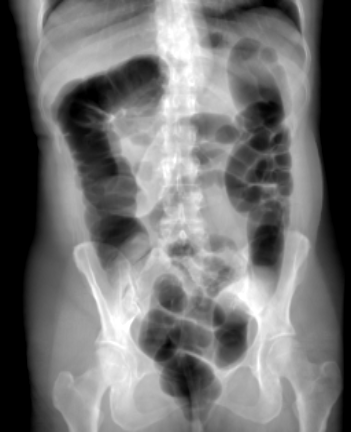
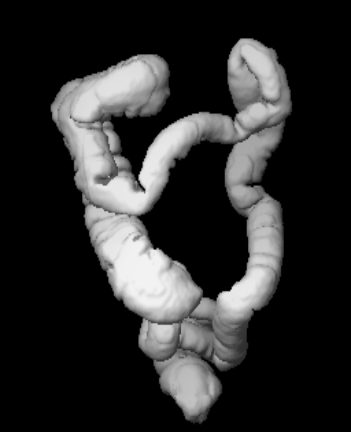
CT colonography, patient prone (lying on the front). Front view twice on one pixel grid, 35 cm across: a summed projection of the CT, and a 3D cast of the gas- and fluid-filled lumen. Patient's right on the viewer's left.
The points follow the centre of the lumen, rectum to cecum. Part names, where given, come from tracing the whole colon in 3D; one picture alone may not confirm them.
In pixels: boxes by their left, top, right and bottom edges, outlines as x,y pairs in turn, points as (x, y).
Rectum: (191, 413) -> (179, 386) -> (177, 364) -> (179, 351).
Rectosigmoid region: (179, 351) -> (201, 321) -> (206, 308).
Sigmoid colon: (206, 308) -> (174, 299) -> (166, 286) -> (171, 310) -> (160, 344) -> (150, 334) -> (172, 333) -> (206, 345) -> (233, 353) -> (231, 330) -> (228, 314) -> (249, 292).
Junction of the sigmoid and descending colon: (249, 292) -> (259, 270) -> (267, 247) -> (267, 233).
Descending colon: (267, 233) -> (256, 205) -> (239, 174) -> (259, 142) -> (261, 105) -> (246, 79) -> (242, 71).
Splenic flexure: (242, 71) -> (254, 56) -> (274, 89) -> (278, 97).
Transverse colon: (278, 97) -> (254, 120) -> (223, 131) -> (194, 126) -> (165, 150) -> (155, 186) -> (124, 195) -> (94, 187) -> (90, 151) -> (75, 118) -> (105, 98) -> (142, 93) -> (150, 75) -> (121, 85).
Right colic (hepatic) flexure: (121, 85) -> (88, 94) -> (77, 108).
Ascending colon: (77, 108) -> (91, 138) -> (109, 175) -> (113, 210) -> (120, 237) -> (120, 239).
Cecum-ascending junction: (120, 239) -> (137, 262).
Cecum: (137, 262) -> (152, 297).
Length along the centre, lowest rectum to cecum: 187 cm. It holds 1,730 mL of gas and 250 mL of fluid. The largest share of the fluid, 100 mL, is in the transverse colon. Widest in the ascending colon, 4.1 cm. Above the iliac crests, the splenic flexure rises 18 cm and the hepatic flexure 13 cm.